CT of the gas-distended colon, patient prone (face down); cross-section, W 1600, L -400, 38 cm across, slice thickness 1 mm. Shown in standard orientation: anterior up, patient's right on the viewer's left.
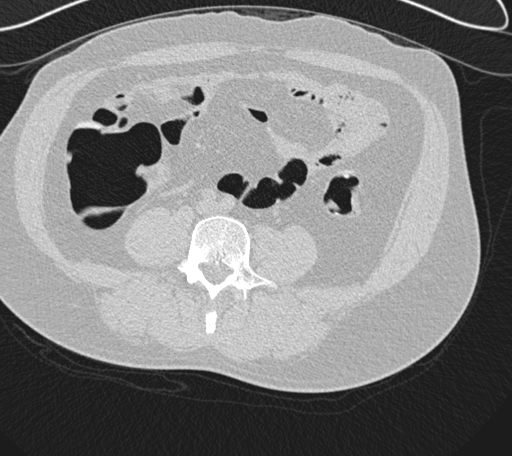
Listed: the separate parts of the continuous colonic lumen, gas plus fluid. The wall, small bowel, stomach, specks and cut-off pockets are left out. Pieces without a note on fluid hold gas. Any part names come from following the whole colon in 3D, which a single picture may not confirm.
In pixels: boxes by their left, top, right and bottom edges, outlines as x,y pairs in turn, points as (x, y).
The slice lies about 1 cm above the iliac crests. The open lumen of the colon shows in 3 places.
1. Cecum, on the patient's right: (l=67, t=123, r=160, b=212); 4.9 cm wide; a little fluid, tagged (260 HU), up to 5 mm deep, fluid at (l=79, t=123, r=96, b=129).
2. Cecum near the ascending colon, on the patient's right: outline (120,211,120,215,114,222,102,228,92,227,84,221,86,217,100,217,103,214); 0.9 cm wide.
3. Descending colon, on the patient's left: outline (341,177,345,179,353,177,357,180,356,184,348,187,350,193,350,210,344,213,341,213,339,211,341,210,340,207,330,197,326,201,324,199,331,181,335,178); 1.6 cm wide.